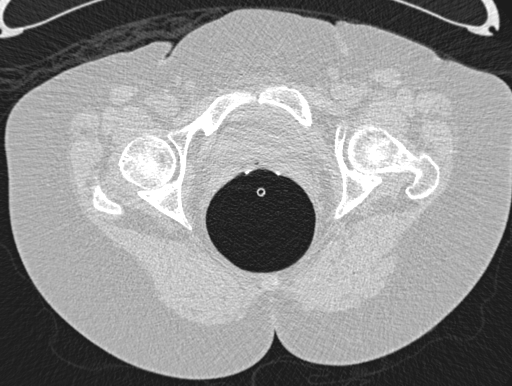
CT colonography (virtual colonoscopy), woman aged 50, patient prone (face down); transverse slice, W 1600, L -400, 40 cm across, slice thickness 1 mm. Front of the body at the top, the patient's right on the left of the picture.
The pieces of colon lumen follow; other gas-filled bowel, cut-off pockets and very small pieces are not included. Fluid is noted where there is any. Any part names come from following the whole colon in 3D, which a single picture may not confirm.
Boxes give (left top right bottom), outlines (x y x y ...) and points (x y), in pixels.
The slice lies about 14 cm below the iliac crests. Colon lumen: one piece.
1. Rectum, across the midline: (206 170 314 271); 7.6 cm wide; gas, with bright residue at its wall.